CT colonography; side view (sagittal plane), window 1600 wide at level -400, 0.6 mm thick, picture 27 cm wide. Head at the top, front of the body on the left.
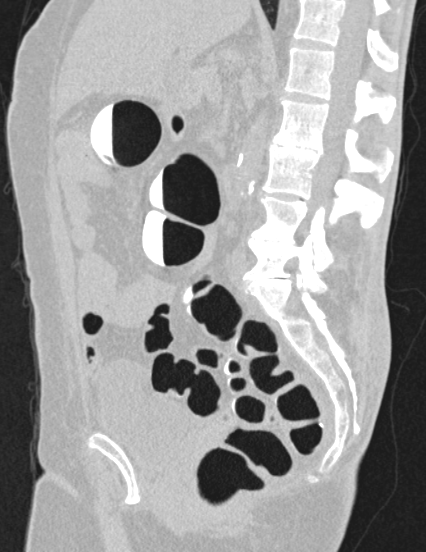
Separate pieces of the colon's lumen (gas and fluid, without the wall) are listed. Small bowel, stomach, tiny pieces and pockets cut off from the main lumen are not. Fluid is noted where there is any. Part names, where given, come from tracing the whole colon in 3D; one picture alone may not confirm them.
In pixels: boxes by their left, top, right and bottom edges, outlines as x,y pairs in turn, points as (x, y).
Position: prone (face down), as the fluid layers on the anterior side.
The plane lies in the midline. The open lumen of the colon shows in 12 places.
Loop of colon at (l=91, t=101, r=160, b=165): 3.9 cm wide, about 30% fluid, tagged bright, near 1040 HU, up to 17 mm deep, fluid at (l=91, t=104, r=117, b=163). Loop of colon at (l=143, t=155, r=219, b=264): 3.5 cm wide, fluid fills about 25%, tagged bright, near 1120 HU, up to 16 mm deep, fluid at (l=143, t=170, r=167, b=264). Loop of colon at outline (162,353,169,353,174,364,180,360,191,362,194,366,192,373,195,375,201,371,206,371,210,375,219,389,214,410,204,415,195,413,188,404,192,390,189,386,181,393,175,387,168,387,166,391,156,390,149,379,152,378,154,361): 1.7 cm wide. Loop of colon at outline (202,280,208,280,208,282,198,290,191,292,192,300,206,296,215,286,221,286,233,298,240,310,240,317,232,329,233,335,226,340,222,340,219,335,210,332,204,322,199,322,187,310,184,297,186,291): 2.4 cm wide, about 10% fluid, contrast-tagged, about 680 HU, up to 6 mm deep, fluid at (l=184, t=287, r=193, b=313). Rectum at outline (217,448,242,457,247,468,262,482,262,486,252,490,237,488,224,500,217,502,212,502,205,497,199,486,198,470,204,457): 2.8 cm wide. Rectum at outline (237,429,243,432,257,432,259,430,260,432,273,434,289,456,290,465,286,472,272,474,266,466,256,464,244,451,226,442,229,435): 2.0 cm wide. Loop of colon at (l=228, t=379, r=244, b=390): 0.6 cm wide. Loop of colon at (l=236, t=396, r=264, b=422): 1.4 cm wide. Loop of colon at (l=238, t=320, r=276, b=352): 1.5 cm wide. Loop of colon at outline (265,356,276,356,277,359,277,363,270,370,270,377,279,377,286,371,289,371,292,375,292,379,290,381,284,383,272,392,266,392,259,388,256,385,250,370,250,365,253,360,258,357): 1.2 cm wide. Loop of colon at (l=278, t=386, r=318, b=419): 1.9 cm wide. Loop of colon at (l=290, t=424, r=321, b=454): 1.4 cm wide.